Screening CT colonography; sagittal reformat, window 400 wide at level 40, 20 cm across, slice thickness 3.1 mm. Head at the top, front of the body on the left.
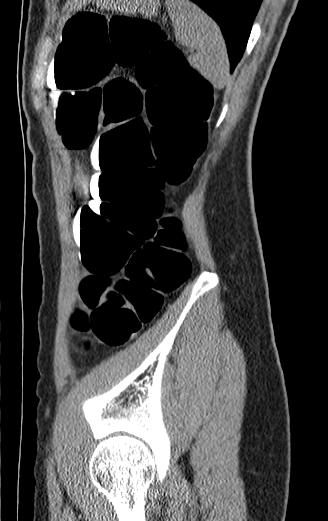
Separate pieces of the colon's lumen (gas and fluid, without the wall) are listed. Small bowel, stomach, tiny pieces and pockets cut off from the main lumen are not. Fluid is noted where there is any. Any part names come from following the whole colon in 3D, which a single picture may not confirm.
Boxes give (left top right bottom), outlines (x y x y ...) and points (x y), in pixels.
The fluid lies against the front wall of the bowel, so the patient is prone.
The plane lies 8 cm left of the midline. The open lumen of the colon shows in 10 places.
1. Splenic flexure running into the transverse colon: (47 13 113 89); 2.7 cm wide; about 5% fluid, tagged (730 HU), up to 8 mm deep, fluid at (47 56 59 89).
2. Transverse colon: (51 90 99 147); 2.5 cm wide; about 10% fluid, about 120 HU, up to 7 mm deep, fluid at (51 91 61 112).
3. Transverse colon: outline (137 119 145 129 152 159 144 167 162 180 162 186 155 189 162 195 161 210 158 215 148 215 155 223 150 236 142 236 124 223 120 225 127 236 142 241 118 269 111 273 91 270 79 258 74 220 77 212 94 199 90 188 93 175 115 171 95 168 92 151 97 138); 3.5 cm wide; fluid fills about 10%, contrast-tagged, about 1610 HU, up to 9 mm deep, fluid at (91 138 102 169), (88 173 101 213) and (74 211 81 243).
4. Sigmoid colon near the descending colon: (81 277 106 305); 1.3 cm wide.
5. Sigmoid-descending junction: outline (115 294 121 300 116 308 120 311 130 311 139 327 130 332 124 341 110 343 104 341 94 331 92 314 112 301); 2.1 cm wide.
6. Transverse colon: (105 79 141 123); 2.2 cm wide.
7. Splenic flexure: (111 18 164 64); 2.4 cm wide.
8. Descending colon near the sigmoid colon: outline (148 243 183 256 189 269 187 276 170 288 149 265 141 266 142 272 151 282 145 287 161 297 159 308 149 319 143 320 130 296 119 287 124 283 133 282 127 270 130 262 137 252 143 259 146 258 148 255 145 246); 1.9 cm wide.
9. Descending colon near the splenic flexure: outline (163 44 173 46 186 66 211 88 207 117 200 119 205 124 204 146 189 172 178 182 168 181 159 171 161 160 153 140 153 129 158 124 150 121 147 107 147 92 164 81 143 86 137 75 139 64); 3.3 cm wide.
10. Descending colon: (156 230 182 246); 0.8 cm wide.